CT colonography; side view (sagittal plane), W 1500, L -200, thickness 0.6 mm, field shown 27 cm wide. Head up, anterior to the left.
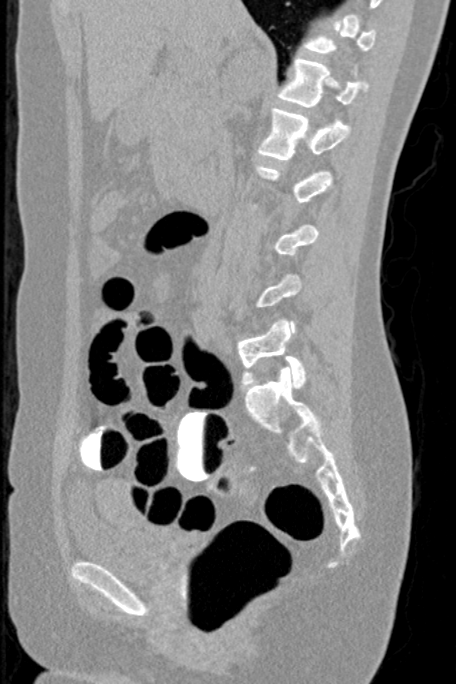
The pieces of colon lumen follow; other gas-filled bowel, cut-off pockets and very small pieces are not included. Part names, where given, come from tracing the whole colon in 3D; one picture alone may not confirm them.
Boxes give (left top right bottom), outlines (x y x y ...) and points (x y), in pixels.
The fluid lies against the front wall of the bowel, so the patient is prone.
The plane lies 2 cm right of the midline. 4 separate pieces of colon lumen.
Transverse colon at (83 426 125 467): 1.9 cm wide, fluid fills about 45%, contrast-tagged, about 760 HU, fluid at (83 426 109 465). Sigmoid colon at (177 414 226 471): 2.3 cm wide, 65% of it is fluid, tagged bright, near 1050 HU, up to 19 mm deep, fluid at (177 414 209 465). Rectum at outline (236 522 254 523 267 531 287 550 290 566 271 589 255 594 218 627 203 630 192 622 189 611 182 611 179 576 190 575 197 557 219 532): 4.2 cm wide, fluid fills about 5%, tagged bright, near 200 HU, up to 7 mm deep, fluid at (179 573 190 613). Sigmoid colon near the rectum at (265 485 322 540): 2.7 cm wide, filled with gas.